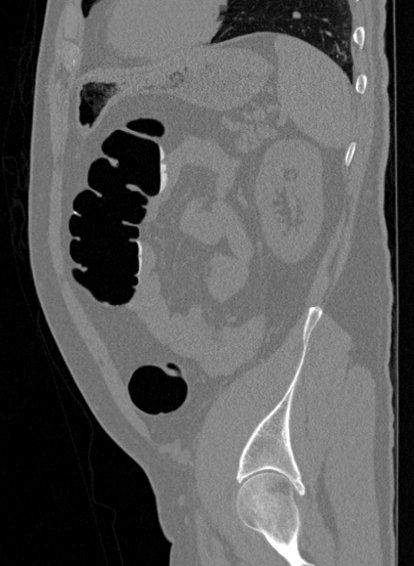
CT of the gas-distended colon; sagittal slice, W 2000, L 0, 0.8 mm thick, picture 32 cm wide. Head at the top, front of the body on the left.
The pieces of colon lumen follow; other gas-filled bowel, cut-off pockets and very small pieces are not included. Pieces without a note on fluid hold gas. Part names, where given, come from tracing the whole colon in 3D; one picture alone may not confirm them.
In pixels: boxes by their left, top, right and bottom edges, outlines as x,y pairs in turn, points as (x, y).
The fluid lies against the posterior wall of the bowel, so the patient is supine (lying on the back).
The plane lies 8 cm left of the midline. 3 separate pieces of colon lumen.
| Part | Place | Width | Content |
| --- | --- | --- | --- |
| transverse colon near the splenic flexure | outline (117,130,162,148,166,180,154,194,135,183,124,185,146,200,138,223,120,221,138,230,127,240,141,244,136,256,142,265,133,274,137,283,129,299,112,304,75,278,73,270,88,267,72,258,70,244,81,237,71,233,69,223,82,215,73,206,79,193,103,196,89,185,91,165,105,159,118,167,102,149) | 4.0 cm | under 5% fluid, tagged bright, near 540 HU, up to 6 mm deep, fluid at (l=159, t=148, r=166, b=190), (l=136, t=243, r=142, b=254) and (l=138, t=257, r=142, b=268) |
| splenic flexure | (l=127, t=119, r=163, b=135) | 1.2 cm | gas |
| sigmoid colon | (l=129, t=365, r=186, b=414) | 3.3 cm | gas |